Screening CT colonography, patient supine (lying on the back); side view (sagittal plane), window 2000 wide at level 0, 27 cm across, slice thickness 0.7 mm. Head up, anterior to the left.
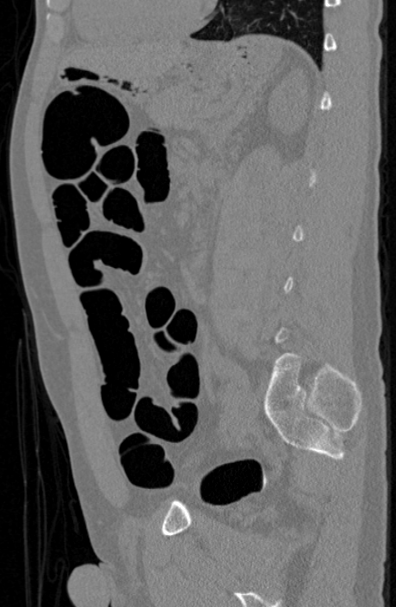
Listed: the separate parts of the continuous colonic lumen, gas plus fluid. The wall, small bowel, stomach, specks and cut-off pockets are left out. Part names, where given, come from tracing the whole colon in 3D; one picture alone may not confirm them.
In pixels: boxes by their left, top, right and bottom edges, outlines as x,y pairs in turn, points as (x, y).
The plane lies 3 cm left of the midline. Colon lumen: 3 pieces.
| Part | Place | Width | Content |
| --- | --- | --- | --- |
| transverse colon | (l=42, t=86, r=128, b=179) | 3.5 cm | gas-filled, no fluid |
| sigmoid colon | (l=120, t=433, r=173, b=487) | 2.6 cm | gas only |
| sigmoid colon | (l=201, t=459, r=266, b=503) | 2.5 cm | fluid fills about 5%, tagged bright, near 310 HU, up to 5 mm deep, fluid at (l=260, t=472, r=266, b=488) |